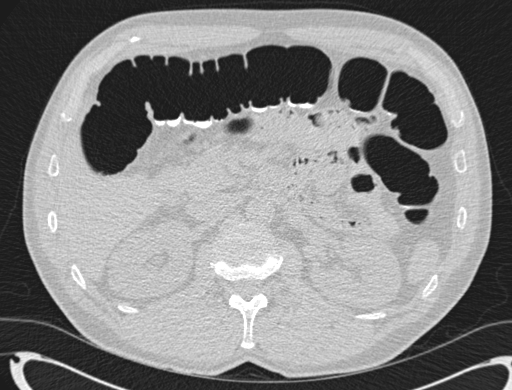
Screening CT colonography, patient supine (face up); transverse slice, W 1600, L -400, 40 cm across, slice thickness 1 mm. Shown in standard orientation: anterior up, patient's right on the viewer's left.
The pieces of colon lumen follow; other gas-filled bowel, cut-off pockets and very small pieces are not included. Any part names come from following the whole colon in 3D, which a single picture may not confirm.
Boxes give (left top right bottom), outlines (x y x y ...) and points (x y), in pixels.
Height: about 10 cm above the top of the iliac crests. Colon lumen: 5 pieces.
| Part | Side | Place | Width | Content |
| --- | --- | --- | --- | --- |
| transverse colon running into the right colic (hepatic) flexure | across the midline | outline (263 46 312 47 328 58 327 84 312 106 290 106 288 95 278 98 276 108 254 111 249 99 246 107 240 102 233 112 227 106 224 117 201 127 158 124 146 100 151 129 133 159 113 173 88 161 82 126 92 107 101 105 99 86 117 64 129 60 135 68 136 57 159 56 167 66 176 57 188 62 191 76 193 63 202 75 204 62 213 61 218 72 220 58 240 55 246 70 248 52) | 4.6 cm | about 5% fluid, tagged (660 HU), fluid at (286 101 312 107), (249 104 277 111) and (156 113 216 127) |
| transverse colon | on the patient's left | (338 58 386 110) | 3.4 cm | no fluid |
| descending colon | on the patient's left | outline (375 136 392 138 427 164 427 175 433 177 437 184 437 189 428 202 399 202 401 192 390 190 366 158 366 144) | 3.3 cm | gas-filled, no fluid |
| transverse colon | on the patient's left | outline (396 72 417 80 432 95 431 103 438 108 446 130 442 143 432 148 419 147 402 139 397 125 392 127 392 121 398 113 384 108 383 103 391 76) | 3.5 cm | no fluid |
| descending colon | on the patient's left | (405 210 426 222) | 0.9 cm | gas-filled, no fluid |